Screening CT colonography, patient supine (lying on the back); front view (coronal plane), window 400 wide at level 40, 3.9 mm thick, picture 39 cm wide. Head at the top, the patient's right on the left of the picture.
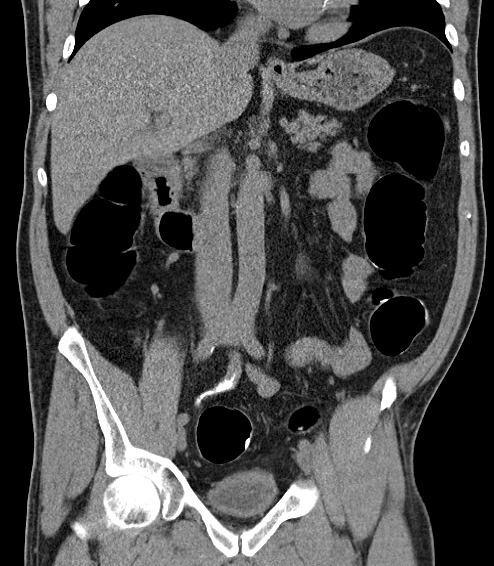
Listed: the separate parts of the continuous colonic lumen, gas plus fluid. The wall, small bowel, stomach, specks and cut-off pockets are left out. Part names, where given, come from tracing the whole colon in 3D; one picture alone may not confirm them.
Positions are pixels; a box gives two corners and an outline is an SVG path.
7 separate pieces of colon lumen.
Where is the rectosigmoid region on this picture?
x1=198 y1=407 x2=249 y2=462, 3.7 cm wide, gas, with bright residue at its wall.
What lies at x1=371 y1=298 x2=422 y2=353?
Junction of the sigmoid and descending colon, 3.4 cm wide, gas, with bright residue at its wall.
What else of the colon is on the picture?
Ascending colon, on the patient's right, x1=68 y1=200 x2=136 y2=283, 4.0 cm wide, gas only.
Ascending colon near the right colic (hepatic) flexure, on the patient's right, x1=103 y1=168 x2=138 y2=203, 2.3 cm wide, gas-filled, no fluid.
Sigmoid colon, on the patient's left, x1=297 y1=410 x2=311 y2=423, 0.7 cm wide, filled with gas.
Descending colon, on the patient's left, x1=365 y1=175 x2=424 y2=275, 4.7 cm wide, gas-filled, no fluid.
Left colic (splenic) flexure, on the patient's left, x1=369 y1=102 x2=442 y2=176, 4.2 cm wide, gas-filled, no fluid.